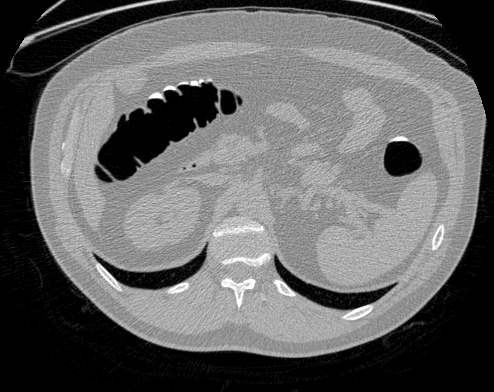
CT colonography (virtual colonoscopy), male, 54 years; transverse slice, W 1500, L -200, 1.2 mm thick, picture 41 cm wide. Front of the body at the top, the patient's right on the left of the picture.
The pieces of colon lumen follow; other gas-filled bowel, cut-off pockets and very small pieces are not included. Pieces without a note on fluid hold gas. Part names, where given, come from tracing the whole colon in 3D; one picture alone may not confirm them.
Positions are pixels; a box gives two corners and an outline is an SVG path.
Patient prone (face down): fluid settles along the front wall.
Height: about 12 cm above the iliac crests. The open lumen of the colon shows in 4 places.
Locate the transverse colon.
Transverse colon running into the hepatic flexure, on the patient's right, outline M200 79H209L216 90L214 118L199 126L194 116L192 131L178 140L170 139L161 152L146 162L133 155L139 166L135 165L134 172L126 178H116L100 163L99 152L117 130L123 115L127 121L137 109L144 115L150 114V95L160 93L166 103V86H173L181 96V82Z, 3.6 cm wide, 5% of it is fluid, tagged bright, near 420 HU, up to 8 mm deep, fluid at x1=183 y1=79 x2=209 y2=87, x1=163 y1=86 x2=175 y2=91 and x1=149 y1=93 x2=162 y2=100; near the midline, x1=221 y1=90 x2=235 y2=113, 1.2 cm wide.
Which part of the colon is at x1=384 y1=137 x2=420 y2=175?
Descending colon, 2.7 cm wide, 5% of it is fluid, tagged (890 HU), up to 5 mm deep, fluid at x1=391 y1=137 x2=407 y2=142.
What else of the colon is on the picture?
Ascending colon near the hepatic flexure, on the patient's right, x1=96 y1=167 x2=111 y2=181, 0.6 cm wide.